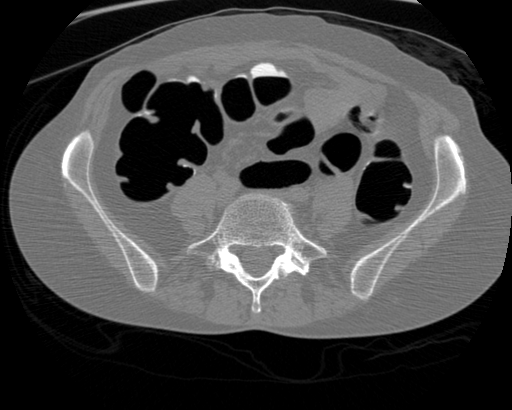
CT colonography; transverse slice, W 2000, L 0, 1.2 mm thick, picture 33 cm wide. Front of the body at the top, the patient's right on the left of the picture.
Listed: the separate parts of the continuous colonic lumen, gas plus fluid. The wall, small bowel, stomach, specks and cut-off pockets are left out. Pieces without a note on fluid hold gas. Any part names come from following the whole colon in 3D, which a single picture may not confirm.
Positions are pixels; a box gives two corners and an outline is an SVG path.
The fluid lies against the front wall of the bowel, so the patient is prone (face down).
Level: about 2 cm below the iliac crests. Colon lumen: 4 pieces.
1. Colon, on the patient's right: outline M189 76L199 79L203 92L211 91L221 116L222 137L210 143L196 118L190 133L206 148L202 163L180 157L176 165L192 170L180 185L168 181L166 191L157 198H131L121 186L129 178L116 171L124 154L120 147L122 132L137 117L156 124L160 120L154 114L156 110L147 107L152 95L170 79Z; 3.5 cm wide; a little fluid, tagged bright, near 310 HU, up to 6 mm deep, fluid at x1=169 y1=76 x2=201 y2=85.
2. Colon, near the midline: outline M260 63H269L284 72L289 89L285 95L264 104L257 97L254 80L247 79L254 109L250 116L242 120L234 119L227 113L222 102L223 87L233 80L234 76L249 74L252 68Z; 2.1 cm wide; fluid fills about 20%, tagged bright, near 830 HU, up to 12 mm deep, fluid at x1=236 y1=63 x2=287 y2=80.
3. Colon, on the patient's left: x1=356 y1=161 x2=411 y2=221; 2.7 cm wide.
4. Colon, on the patient's left: x1=375 y1=141 x2=399 y2=157; 1.0 cm wide.
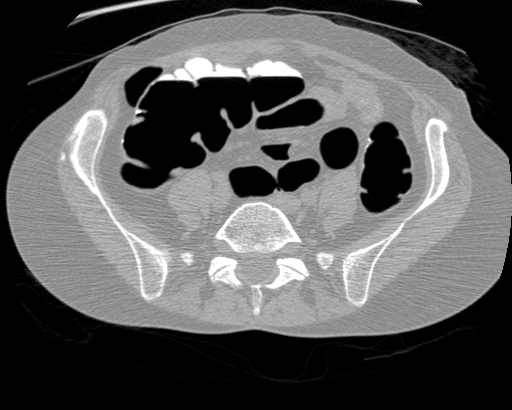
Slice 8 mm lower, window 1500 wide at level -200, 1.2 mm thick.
The open lumen of the colon shows in 2 places.
1. Colon, on the patient's right: outline M193 58L241 70L265 60L282 62L300 74L303 87L265 110H259L252 100L250 118L239 127L234 126L226 108L221 107L219 115L229 132L218 150H210L201 132L195 131L189 141L204 151L199 164L173 167L169 177L154 187L128 182L122 175L125 164L150 168L146 162L130 156L124 146L127 129L145 120L143 115H137L148 111L139 106L142 100L161 76L172 74Z; 4.1 cm wide; 15% of it is fluid, tagged (790 HU), fluid at x1=158 y1=58 x2=300 y2=84.
2. Colon, on the patient's left: x1=361 y1=122 x2=410 y2=211; 2.6 cm wide.
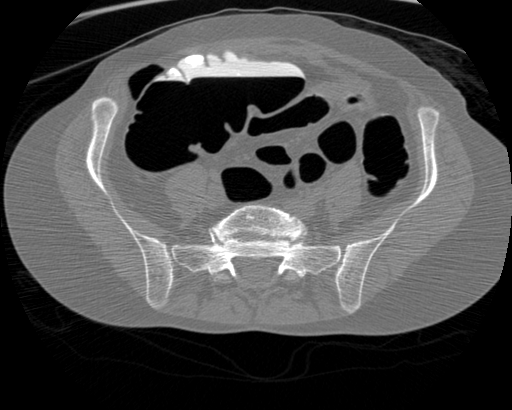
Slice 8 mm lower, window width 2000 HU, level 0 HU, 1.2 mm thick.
The open lumen of the colon shows in 2 places.
1. Colon, on the patient's right: outline M227 50L258 61L296 66L303 74L301 90L271 111L263 112L254 103L247 104L239 131L223 122L228 137L215 152L207 151L197 141L187 146L196 155L193 160L162 170L137 165L127 153L126 136L135 116L143 113L137 104L147 89L187 56L221 54Z; 5.0 cm wide; fluid fills about 25%, tagged bright, near 780 HU, up to 22 mm deep, fluid at x1=155 y1=50 x2=303 y2=84.
2. Colon, on the patient's left: x1=363 y1=116 x2=407 y2=195; 2.5 cm wide.